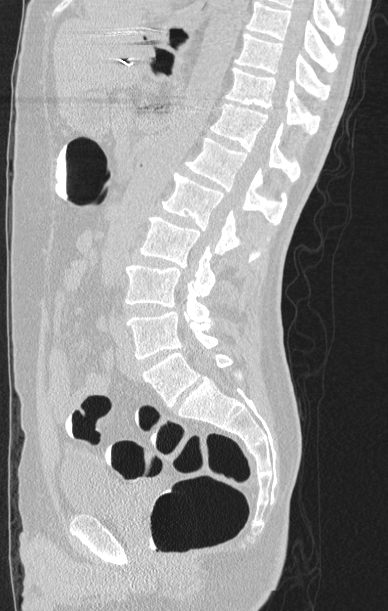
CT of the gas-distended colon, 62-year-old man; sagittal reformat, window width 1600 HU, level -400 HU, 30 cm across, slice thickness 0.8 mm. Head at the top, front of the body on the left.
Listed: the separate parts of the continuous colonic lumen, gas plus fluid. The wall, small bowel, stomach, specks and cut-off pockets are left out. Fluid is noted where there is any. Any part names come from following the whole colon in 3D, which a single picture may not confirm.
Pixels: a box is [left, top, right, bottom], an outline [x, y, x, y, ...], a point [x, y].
Position: prone, as the fluid layers on the anterior side.
The plane lies in the midline. 9 separate pieces of colon lumen.
| Part | Place | Width | Content |
| --- | --- | --- | --- |
| loop of colon | [56, 137, 109, 204] | 3.9 cm | about 20% fluid, tagged bright, near 910 HU, up to 10 mm deep, fluid at [56, 146, 68, 200] |
| loop of colon | outline [90, 396, 106, 397, 110, 403, 109, 409, 104, 415, 97, 418, 94, 423, 94, 430, 99, 434, 97, 443, 92, 443, 87, 439, 76, 437, 73, 433, 73, 413, 77, 410, 84, 417, 86, 412, 82, 407, 82, 403] | 1.7 cm | gas, with bright residue at its wall |
| loop of colon | [112, 441, 144, 478] | 2.4 cm | gas, with bright residue at its wall |
| loop of colon | [135, 406, 158, 430] | 1.6 cm | 15% of it is fluid, tagged (650 HU), up to 4 mm deep, fluid at [135, 411, 139, 423] |
| loop of colon | [147, 456, 161, 476] | 0.7 cm | gas |
| loop of colon | [151, 476, 248, 551] | 5.4 cm | gas, with bright residue at its wall |
| loop of colon | outline [168, 422, 180, 426, 183, 431, 181, 437, 175, 446, 169, 452, 164, 453, 157, 447, 156, 443, 153, 443, 152, 438, 153, 435, 157, 437, 159, 435, 158, 433, 161, 428, 165, 425, 167, 426] | 1.6 cm | about 5% fluid, tagged bright, near 880 HU, up to 5 mm deep, fluid at [152, 435, 157, 443] |
| loop of colon | outline [194, 436, 198, 438, 198, 449, 201, 456, 201, 464, 195, 470, 187, 472, 180, 471, 174, 466, 174, 461, 177, 459, 187, 442] | 1.8 cm | gas |
| loop of colon | [207, 434, 249, 480] | 2.5 cm | gas |